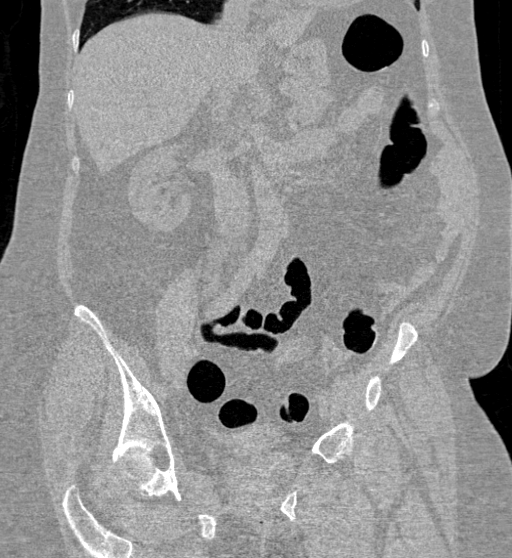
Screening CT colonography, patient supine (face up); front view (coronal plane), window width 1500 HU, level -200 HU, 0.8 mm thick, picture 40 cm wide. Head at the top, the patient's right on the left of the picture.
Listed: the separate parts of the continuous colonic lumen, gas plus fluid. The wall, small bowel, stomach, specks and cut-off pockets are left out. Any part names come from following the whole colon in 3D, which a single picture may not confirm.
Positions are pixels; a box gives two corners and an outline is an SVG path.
Colon lumen: 6 pieces.
Upper rectum or lowest sigmoid colon at x1=187 y1=360 x2=224 y2=401: 2.8 cm wide, gas-filled, no fluid. Sigmoid colon, near the midline, at x1=219 y1=399 x2=256 y2=427: 2.1 cm wide, no fluid. Sigmoid colon, on the patient's left, at outline M295 393L303 396L306 399L308 406L301 420L297 421L289 418L288 419L290 420L288 421L282 418L280 411L283 406L285 414H290L291 411L289 410V396Z: 1.4 cm wide, filled with gas. Left colic (splenic) flexure, on the patient's left, at x1=342 y1=14 x2=402 y2=71: 4.1 cm wide, no fluid. Junction of the sigmoid and descending colon, on the patient's left, at x1=344 y1=310 x2=374 y2=352: 2.1 cm wide, filled with gas. Descending colon, on the patient's left, at outline M405 98L409 102V107L415 112L417 122L408 125L420 130L426 144L425 153L414 168L404 172L397 182L389 185L381 181V158L385 147L394 143L391 139V125Z: 2.5 cm wide, no fluid.